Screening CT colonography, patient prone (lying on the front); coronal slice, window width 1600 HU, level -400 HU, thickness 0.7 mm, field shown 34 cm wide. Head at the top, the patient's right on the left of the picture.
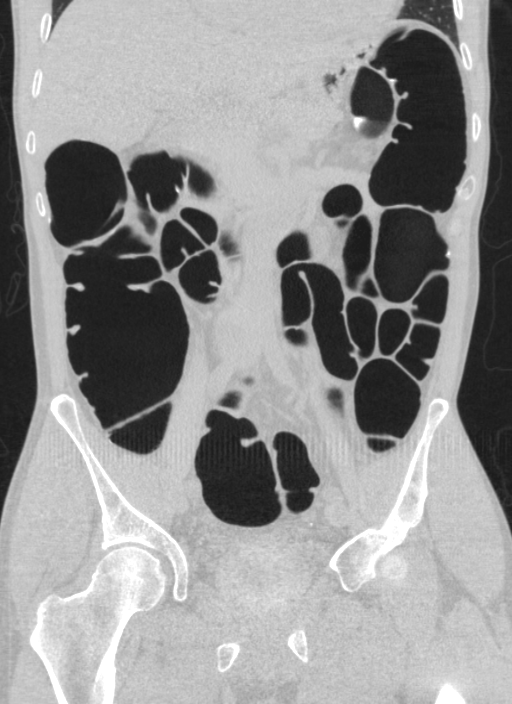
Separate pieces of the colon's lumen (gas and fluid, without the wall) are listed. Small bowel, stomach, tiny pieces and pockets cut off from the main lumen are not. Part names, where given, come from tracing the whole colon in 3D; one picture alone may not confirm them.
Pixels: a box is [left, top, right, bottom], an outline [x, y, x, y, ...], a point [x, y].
12 separate pieces of colon lumen.
1. Transverse colon running into the right colic (hepatic) flexure, on the patient's right: [46, 141, 125, 246]; 5.1 cm wide; gas only.
2. Ascending colon near the cecum, on the patient's right: [64, 228, 188, 427]; 7.0 cm wide; filled with gas.
3. Cecum near the ascending colon, on the patient's right: outline [166, 404, 168, 404, 169, 410, 161, 439, 154, 446, 155, 448, 153, 447, 146, 453, 141, 453, 112, 441, 113, 431, 115, 432, 134, 420, 149, 415, 158, 407]; 2.2 cm wide; gas only.
4. Transverse colon, on the patient's right: [128, 152, 184, 210]; 2.6 cm wide; gas-filled, no fluid.
5. Transverse colon, on the patient's right: [189, 166, 209, 192]; 1.2 cm wide; filled with gas.
6. Sigmoid colon near the rectum, near the midline: [196, 411, 280, 526]; 4.8 cm wide; gas only.
7. Sigmoid colon, on the patient's left: outline [281, 432, 295, 436, 303, 444, 308, 462, 318, 478, 316, 485, 307, 488, 312, 498, 309, 505, 302, 510, 292, 510, 287, 504, 288, 493, 292, 491, 285, 489, 282, 484, 278, 468, 278, 450, 274, 442, 277, 434]; 2.2 cm wide; no fluid.
8. Descending colon running into the left colic (splenic) flexure, on the patient's left: [352, 68, 392, 134]; 2.7 cm wide; almost all gas.
9. Sigmoid-descending junction, on the patient's left: [355, 359, 419, 437]; 4.2 cm wide; gas-filled, no fluid.
10. Left colic (splenic) flexure running into the transverse colon, on the patient's left: [369, 30, 465, 211]; 4.8 cm wide; no fluid.
11. Sigmoid-descending junction, on the patient's left: [369, 440, 392, 449]; 0.6 cm wide; filled with gas.
12. Descending colon, on the patient's left: [374, 208, 447, 302]; 4.2 cm wide; filled with gas.